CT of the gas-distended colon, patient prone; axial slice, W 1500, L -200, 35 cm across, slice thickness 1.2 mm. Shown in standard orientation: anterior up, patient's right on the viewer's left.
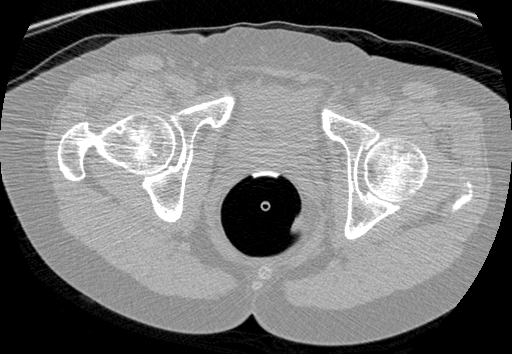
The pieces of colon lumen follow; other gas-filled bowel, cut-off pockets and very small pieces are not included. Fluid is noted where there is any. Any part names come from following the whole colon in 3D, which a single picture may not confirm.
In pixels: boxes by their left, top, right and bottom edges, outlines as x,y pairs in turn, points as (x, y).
Height: about 14 cm below the iliac crests. One piece of colon lumen.
1. Rectum, near the midline: (l=221, t=172, r=300, b=255); 4.8 cm wide; under 5% fluid, tagged bright, near 610 HU, up to 5 mm deep, fluid at (l=250, t=172, r=280, b=178).